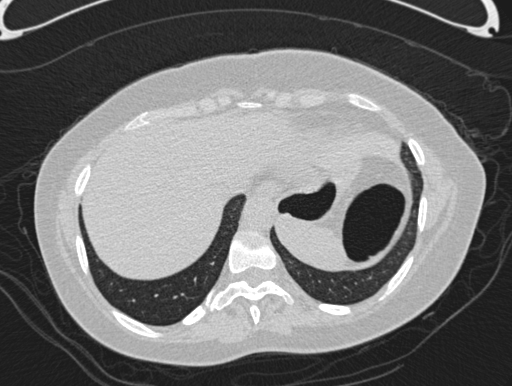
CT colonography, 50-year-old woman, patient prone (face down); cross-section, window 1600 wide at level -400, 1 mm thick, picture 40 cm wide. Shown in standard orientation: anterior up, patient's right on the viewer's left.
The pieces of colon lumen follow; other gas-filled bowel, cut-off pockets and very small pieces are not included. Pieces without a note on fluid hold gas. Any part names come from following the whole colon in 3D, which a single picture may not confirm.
Boxes give (left top right bottom), outlines (x y x y ...) and points (x y), in pixels.
Level: about 21 cm above the iliac crests. The open lumen of the colon shows in one place.
1. Left colic (splenic) flexure, on the patient's left: (343 184 404 260); 4.0 cm wide.
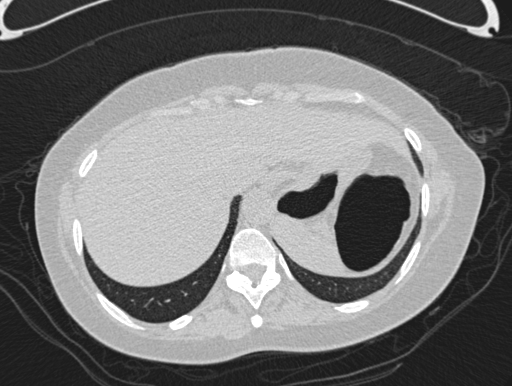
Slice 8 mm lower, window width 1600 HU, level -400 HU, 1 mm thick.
One piece of colon lumen.
1. Left colic (splenic) flexure, on the patient's left: (335 175 409 270); 5.0 cm wide.
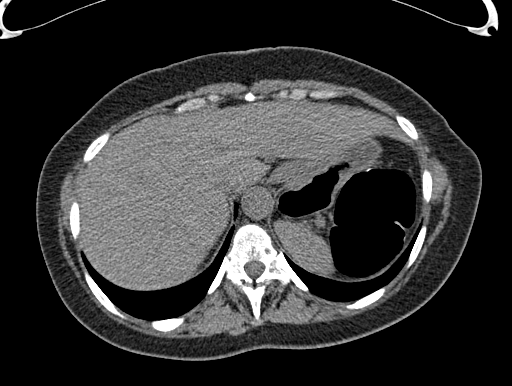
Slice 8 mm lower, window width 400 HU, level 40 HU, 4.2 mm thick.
The open lumen of the colon shows in one place.
1. Left colic (splenic) flexure, on the patient's left: (331 170 413 275); 4.6 cm wide.